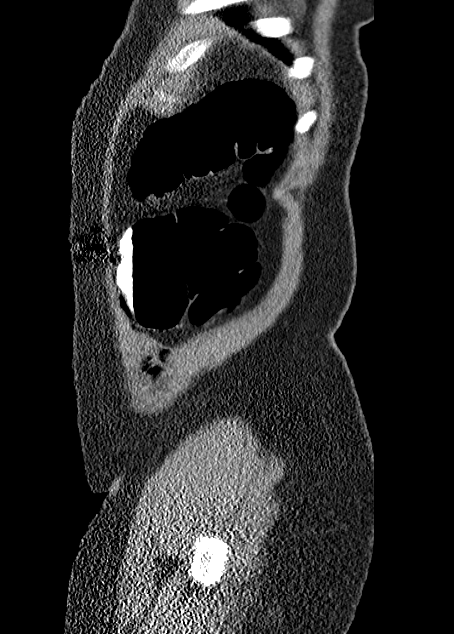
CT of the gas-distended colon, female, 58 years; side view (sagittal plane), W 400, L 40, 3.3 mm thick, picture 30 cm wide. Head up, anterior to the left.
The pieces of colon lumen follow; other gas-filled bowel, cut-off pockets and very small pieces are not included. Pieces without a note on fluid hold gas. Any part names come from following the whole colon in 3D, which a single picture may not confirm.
Positions are pixels; a box gives two corners and an outline is an SVG path.
Patient prone (lying on the front): fluid settles along the front wall.
The plane lies 13 cm right of the midline. 4 separate pieces of colon lumen.
Colon at x1=117 y1=209 x2=257 y2=326: 4.7 cm wide, fluid fills about 10%, tagged bright, near 860 HU, up to 13 mm deep, fluid at x1=117 y1=228 x2=136 y2=309. Colon at outline M245 80L266 82L281 91L289 102L290 120L281 151L278 143L261 148V141L256 140L253 151L243 157L239 153L241 143L235 140L231 144L230 163L216 170L209 166L201 175L191 171L188 176L182 170L181 180L171 189H154L140 195L130 183V176L135 154L149 128L160 121L181 118L219 87Z: 4.0 cm wide. Colon at x1=231 y1=187 x2=260 y2=218: 1.8 cm wide. Colon at outline M264 155L276 156L278 159L276 163L270 166V169L265 173L262 181H250L246 175V165L249 161L256 158L257 156Z: 1.4 cm wide.